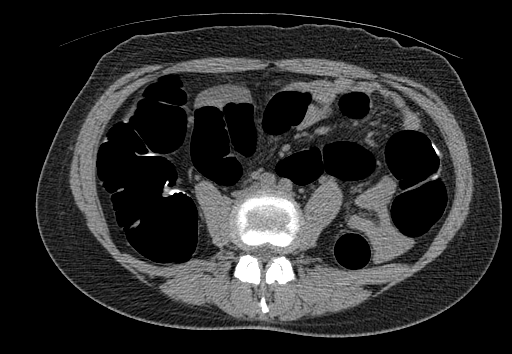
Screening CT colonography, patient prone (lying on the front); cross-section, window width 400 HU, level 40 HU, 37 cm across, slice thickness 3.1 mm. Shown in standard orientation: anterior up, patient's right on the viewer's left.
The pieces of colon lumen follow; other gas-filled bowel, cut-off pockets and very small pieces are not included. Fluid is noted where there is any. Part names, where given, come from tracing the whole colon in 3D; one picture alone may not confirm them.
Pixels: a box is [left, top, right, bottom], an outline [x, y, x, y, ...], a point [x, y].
Height: about 4 cm above the iliac crests. Colon lumen: 6 pieces.
1. Ascending colon near the cecum, on the patient's right: outline [120, 124, 129, 127, 146, 151, 134, 149, 134, 156, 159, 157, 173, 169, 172, 183, 167, 177, 158, 195, 167, 199, 170, 190, 179, 190, 194, 206, 196, 241, 184, 257, 166, 261, 148, 257, 127, 235, 140, 226, 143, 217, 138, 215, 127, 225, 117, 219, 121, 208, 115, 208, 112, 197, 126, 187, 110, 191, 104, 184, 106, 180, 100, 177, 98, 159, 102, 145, 111, 140, 111, 130]; 4.1 cm wide; a little fluid, tagged bright, near 350 HU, up to 5 mm deep, fluid at [168, 190, 180, 196].
2. Cecum near the ascending colon, on the patient's right: [132, 101, 184, 151]; 3.1 cm wide.
3. Cecum, on the patient's right: outline [164, 77, 173, 77, 179, 83, 172, 85, 183, 93, 184, 99, 182, 103, 174, 103, 160, 98, 152, 97, 146, 94, 146, 91, 149, 87, 155, 84, 165, 84, 166, 83, 162, 79]; 1.3 cm wide.
4. Descending colon, on the patient's left: [335, 234, 368, 267]; 2.3 cm wide.
5. Transverse colon, on the patient's left: [387, 132, 438, 187]; 3.3 cm wide; gas, with bright residue at its wall.
6. Transverse colon, on the patient's left: [392, 182, 445, 234]; 2.9 cm wide.